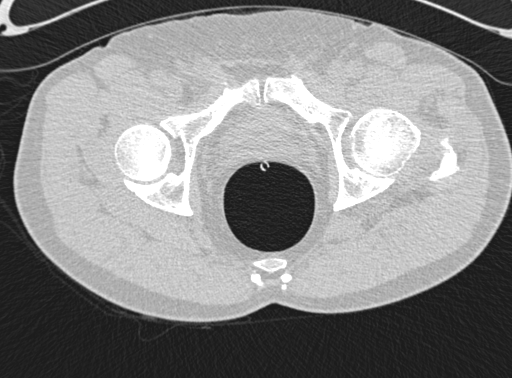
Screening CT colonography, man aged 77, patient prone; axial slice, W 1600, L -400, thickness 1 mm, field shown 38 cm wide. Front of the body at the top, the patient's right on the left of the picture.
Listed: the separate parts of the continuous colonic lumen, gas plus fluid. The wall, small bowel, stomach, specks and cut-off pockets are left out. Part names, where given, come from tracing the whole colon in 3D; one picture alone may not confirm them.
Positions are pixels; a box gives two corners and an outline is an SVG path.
Height: about 14 cm below the top of the iliac crests. Colon lumen: one piece.
Colonic loop, near the midline, at x1=224 y1=162 x2=313 y2=250: 5.9 cm wide, gas-filled, no fluid.